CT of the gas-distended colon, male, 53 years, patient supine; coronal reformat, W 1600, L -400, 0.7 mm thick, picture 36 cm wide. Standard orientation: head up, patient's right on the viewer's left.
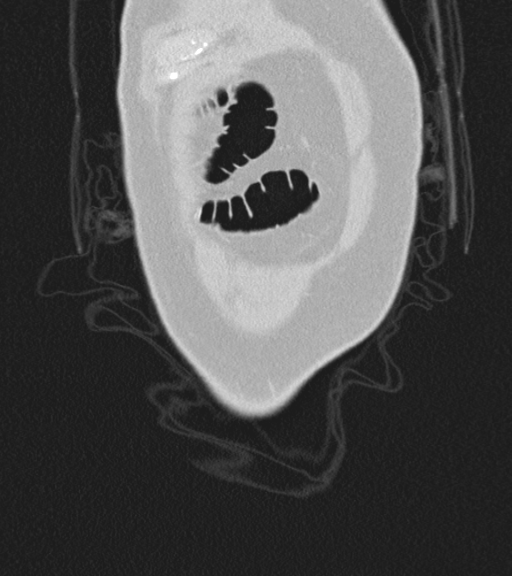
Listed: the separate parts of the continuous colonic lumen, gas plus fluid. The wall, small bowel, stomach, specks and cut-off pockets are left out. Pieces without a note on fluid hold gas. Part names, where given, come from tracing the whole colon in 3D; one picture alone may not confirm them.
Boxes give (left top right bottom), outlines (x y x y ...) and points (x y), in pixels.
The open lumen of the colon shows in 4 places.
| Part | Side | Place | Width |
| --- | --- | --- | --- |
| transverse colon | near the midline | (201 202 213 222) | 0.7 cm |
| transverse colon near the right colic (hepatic) flexure | near the midline | outline (250 83 261 86 271 98 272 105 265 109 272 110 276 120 273 125 264 126 273 130 271 143 254 158 243 152 241 154 247 161 242 165 232 162 232 171 220 167 228 175 224 180 216 183 208 181 210 160 221 146 218 139 226 135 230 127 224 124 224 116 231 112 230 106 237 104 238 89) | 2.6 cm |
| transverse colon | near the midline | outline (291 170 303 172 310 192 313 184 316 187 316 198 302 212 286 222 249 230 224 229 215 221 217 203 223 201 227 202 227 214 231 219 231 200 234 197 241 198 251 218 253 212 245 196 249 187 258 183 264 193 266 187 262 177 268 172 283 171 292 190) | 2.5 cm |
| right colic (hepatic) flexure | near the midline | (218 92 227 105) | 0.6 cm |